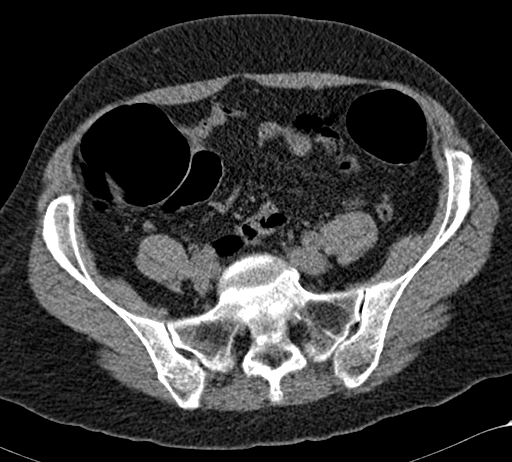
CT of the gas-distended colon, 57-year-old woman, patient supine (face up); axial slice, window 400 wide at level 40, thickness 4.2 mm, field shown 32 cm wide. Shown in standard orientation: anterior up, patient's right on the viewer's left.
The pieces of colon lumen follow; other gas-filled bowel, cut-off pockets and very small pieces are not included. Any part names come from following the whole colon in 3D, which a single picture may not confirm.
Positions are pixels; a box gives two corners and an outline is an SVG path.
Level: about 4 cm below the top of the iliac crests. 2 separate pieces of colon lumen.
| Part | Side | Place | Width | Content |
| --- | --- | --- | --- | --- |
| cecum | on the patient's right | x1=83 y1=105 x2=188 y2=204 | 4.7 cm | filled with gas |
| junction of the sigmoid and descending colon | on the patient's left | x1=348 y1=91 x2=424 y2=161 | 4.0 cm | filled with gas |